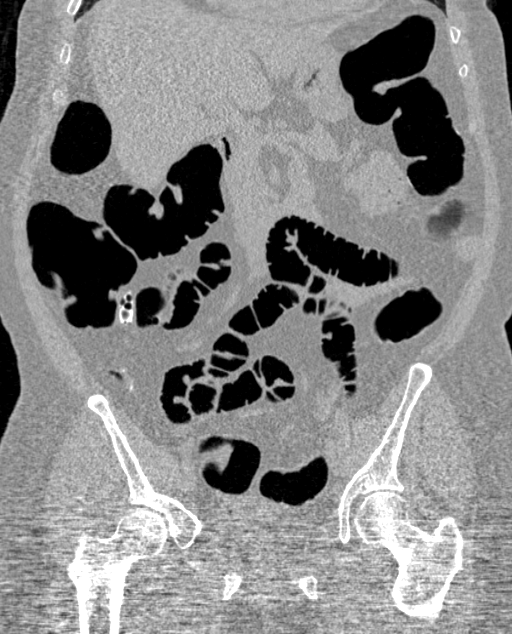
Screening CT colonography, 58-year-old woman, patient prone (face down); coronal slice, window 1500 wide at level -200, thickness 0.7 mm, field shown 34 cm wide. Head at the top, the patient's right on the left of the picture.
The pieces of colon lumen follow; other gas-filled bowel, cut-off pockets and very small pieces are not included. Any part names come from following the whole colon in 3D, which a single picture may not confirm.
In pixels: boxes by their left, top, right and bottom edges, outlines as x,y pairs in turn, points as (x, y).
Colon lumen: 9 pieces.
Loop of colon, on the patient's right, at outline (42,202,65,207,74,217,98,224,91,229,95,239,102,241,103,233,107,232,134,258,136,267,131,277,117,289,107,291,108,300,115,303,110,324,72,324,66,309,78,298,73,294,65,296,68,290,54,271,49,272,52,286,39,279,33,267,27,223,32,207): 3.9 cm wide, no fluid. Loop of colon, on the patient's right, at (l=51, t=101, r=110, b=172): 3.6 cm wide, filled with gas. Loop of colon, on the patient's right, at outline (204,144,216,149,221,159,217,186,223,210,211,209,215,220,205,220,205,231,196,237,185,233,186,243,177,251,163,255,159,250,155,257,142,260,105,220,104,204,109,190,116,185,131,187,128,195,144,190,153,198,147,214,159,221,165,212,160,196,167,187,175,203,183,203,181,185,167,178,171,167): 2.8 cm wide, no fluid. Loop of colon, on the patient's right, at (l=120, t=289, r=162, b=325): 1.8 cm wide, about 30% fluid, tagged bright, near 300 HU, fluid at (l=120, t=299, r=136, b=321). Loop of colon, on the patient's right, at (l=202, t=438, r=222, b=448): 0.4 cm wide, gas only. Loop of colon, near the midline, at outline (233,440,248,442,255,446,259,452,257,467,249,484,247,488,240,492,224,491,212,486,204,477,203,472,212,464,216,472,220,475,223,473,234,451): 1.9 cm wide, gas only. Loop of colon, on the patient's left, at outline (317,458,322,458,325,463,326,479,321,489,312,497,293,505,285,502,283,498,279,501,262,494,261,480,267,473,275,472,282,475,299,473): 2.0 cm wide, gas only. Loop of colon, on the patient's left, at outline (412,16,429,19,433,24,433,43,424,66,405,77,377,81,370,90,383,96,389,88,423,78,441,96,447,113,444,117,450,120,462,142,462,166,457,181,432,194,418,192,408,175,410,165,428,158,425,154,401,152,393,124,402,109,397,106,382,123,368,123,359,117,354,97,340,74,342,59,348,52): 3.4 cm wide, no fluid. Loop of colon, on the patient's left, at outline (422,289,430,292,440,305,437,317,409,337,403,337,398,341,388,337,382,338,376,325,382,310,406,292,418,292): 2.6 cm wide, gas only.